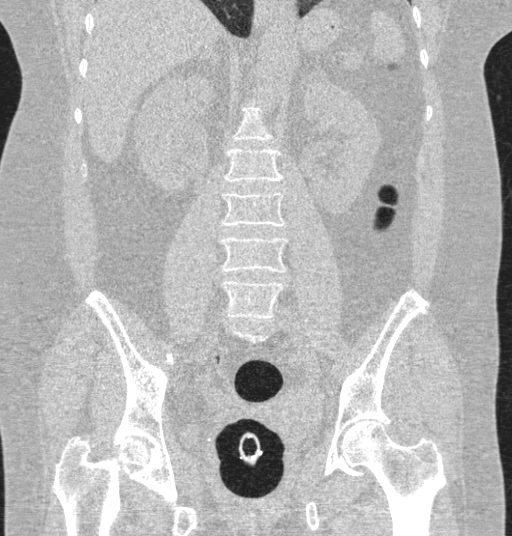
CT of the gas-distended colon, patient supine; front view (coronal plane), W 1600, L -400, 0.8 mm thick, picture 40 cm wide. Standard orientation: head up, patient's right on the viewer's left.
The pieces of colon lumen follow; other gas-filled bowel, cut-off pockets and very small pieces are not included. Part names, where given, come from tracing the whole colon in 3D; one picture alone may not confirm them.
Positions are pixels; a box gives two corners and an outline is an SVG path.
5 separate pieces of colon lumen.
1. Rectum, near the midline: outline M241 420L257 422L275 433L283 448L279 458L282 463L280 478L266 494L258 497L237 494L222 478L220 468L223 459L219 457L217 438L227 426Z (less an island that is not lumen, at outline M246 429L257 434L261 441V448L264 450L254 468L249 467L238 458V452L235 449L238 444L239 436Z); 2.3 cm wide; gas-filled; some tagged residue lies along the wall.
2. Colon, near the midline: x1=235 y1=361 x2=282 y2=401; 3.0 cm wide; gas only.
3. Colon, near the midline: x1=243 y1=439 x2=255 y2=454; 0.9 cm wide; gas, with bright residue at its wall.
4. Colon, on the patient's left: x1=377 y1=207 x2=393 y2=227; 1.0 cm wide; no fluid.
5. Colon, on the patient's left: x1=379 y1=187 x2=395 y2=203; 1.0 cm wide; filled with gas.